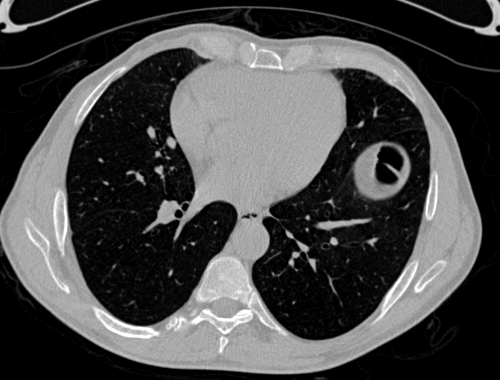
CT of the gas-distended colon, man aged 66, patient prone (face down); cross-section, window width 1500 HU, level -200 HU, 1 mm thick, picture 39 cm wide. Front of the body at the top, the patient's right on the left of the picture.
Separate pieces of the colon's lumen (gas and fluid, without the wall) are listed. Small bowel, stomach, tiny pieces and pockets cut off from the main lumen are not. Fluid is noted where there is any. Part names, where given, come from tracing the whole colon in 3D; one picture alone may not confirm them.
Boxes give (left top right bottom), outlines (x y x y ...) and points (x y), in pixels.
The slice lies about 28 cm above the top of the iliac crests. One piece of colon lumen.
Colon, on the patient's left, at (376 147 402 182): 1.2 cm wide.
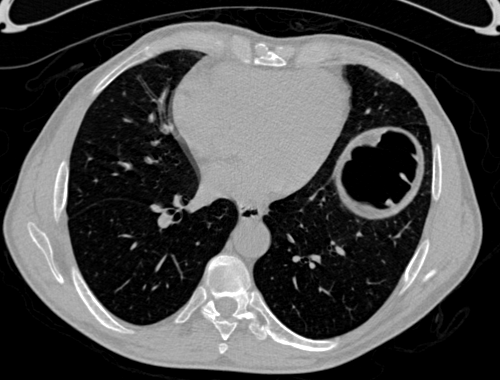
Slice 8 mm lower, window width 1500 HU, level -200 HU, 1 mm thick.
One piece of colon lumen.
Colon, on the patient's left, at (342 131 416 208): 4.1 cm wide.
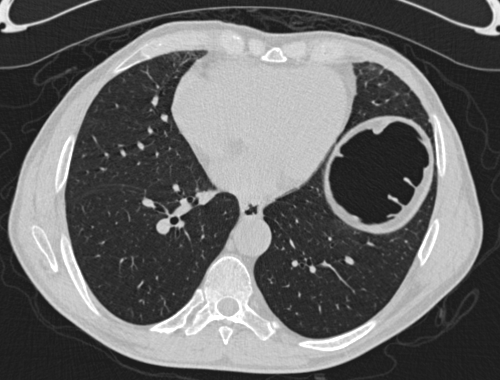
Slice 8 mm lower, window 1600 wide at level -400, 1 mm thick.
The open lumen of the colon shows in one place.
Colon, on the patient's left, at (329 122 427 223): 4.9 cm wide.